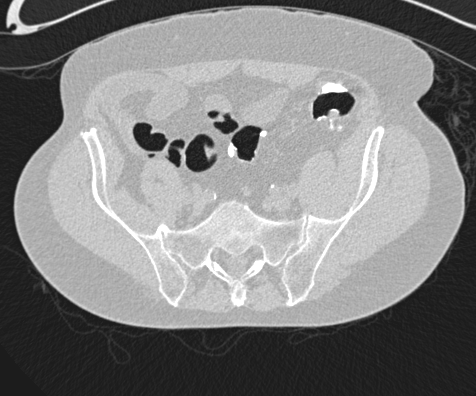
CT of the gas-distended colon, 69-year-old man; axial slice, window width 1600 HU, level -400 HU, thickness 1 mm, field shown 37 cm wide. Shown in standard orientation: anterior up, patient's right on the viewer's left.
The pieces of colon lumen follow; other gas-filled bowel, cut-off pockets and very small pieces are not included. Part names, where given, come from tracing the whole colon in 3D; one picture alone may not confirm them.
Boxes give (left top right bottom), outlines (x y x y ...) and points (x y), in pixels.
Patient prone (face down): fluid settles along the anterior wall.
Level: about 6 cm below the top of the iliac crests. 3 separate pieces of colon lumen.
1. Colon, on the patient's right: (186 135 214 170); 1.6 cm wide; filled with gas.
2. Colon, near the midline: (232 126 260 159); 1.7 cm wide; gas, with bright residue at its wall.
3. Colon, on the patient's left: outline (327 83 336 83 345 88 346 92 353 99 352 105 345 113 342 114 339 109 332 107 327 110 326 114 323 113 314 117 314 102 320 95 321 88); 1.9 cm wide; 25% of it is fluid, contrast-tagged, about 1980 HU, up to 10 mm deep, fluid at (320 83 346 95).
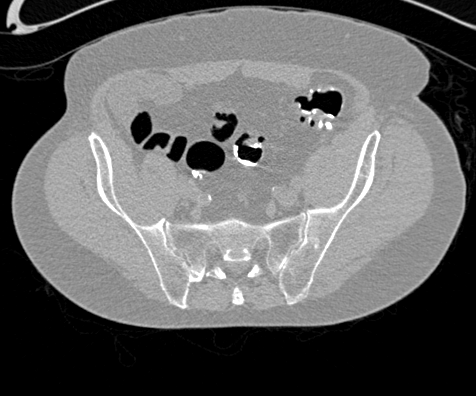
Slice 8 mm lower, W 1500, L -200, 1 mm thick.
The open lumen of the colon shows in 3 places.
1. Colon, on the patient's right: (187 142 224 170); 2.1 cm wide; gas-filled; some tagged residue lies along the wall.
2. Colon, near the midline: outline (243 134 246 134 247 137 245 137 241 141 242 146 252 148 254 145 258 145 258 148 261 151 259 157 255 161 247 158 241 158 239 156 239 146 236 142); 1.1 cm wide; gas, with bright residue at its wall.
3. Colon, on the patient's left: outline (330 88 333 88 333 91 337 92 341 98 339 110 335 115 330 112 325 112 318 107 312 107 310 109 302 108 301 103 296 100 298 97 305 97 306 100 309 102 313 98 313 94 315 92 319 94 324 94 328 92); 1.6 cm wide; gas-filled; some tagged residue lies along the wall.
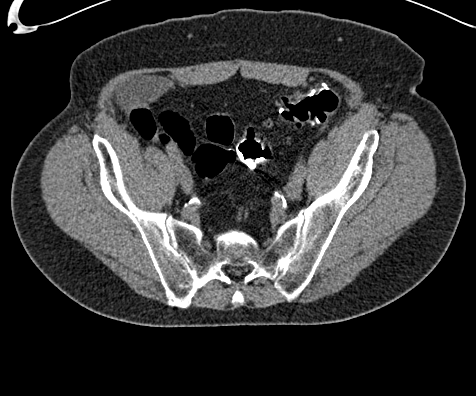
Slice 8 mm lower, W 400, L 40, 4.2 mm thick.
3 separate pieces of colon lumen.
1. Colon, near the midline: (197 145 234 175); 2.0 cm wide; gas-filled, no fluid.
2. Colon, near the midline: outline (250 129 252 130 252 136 247 142 257 143 260 149 264 151 266 156 262 154 256 155 254 157 249 156 244 158 243 152 239 149 239 147 248 139 248 131); 1.1 cm wide; gas, with bright residue at its wall.
3. Colon, on the patient's left: outline (322 91 328 91 336 98 336 102 332 108 321 110 324 115 323 119 320 119 318 115 316 113 314 114 309 108 305 110 305 119 301 119 291 110 289 105 292 105 294 107 308 98 319 95); 1.4 cm wide; gas-filled; some tagged residue lies along the wall.